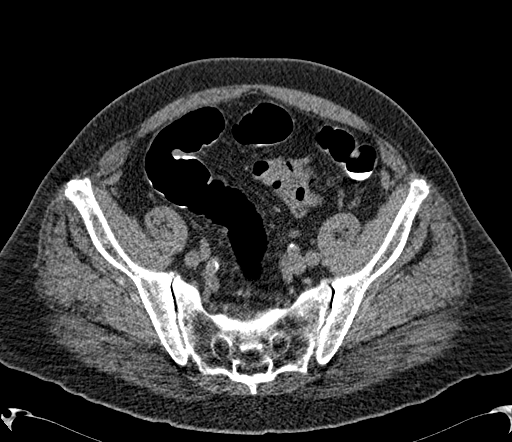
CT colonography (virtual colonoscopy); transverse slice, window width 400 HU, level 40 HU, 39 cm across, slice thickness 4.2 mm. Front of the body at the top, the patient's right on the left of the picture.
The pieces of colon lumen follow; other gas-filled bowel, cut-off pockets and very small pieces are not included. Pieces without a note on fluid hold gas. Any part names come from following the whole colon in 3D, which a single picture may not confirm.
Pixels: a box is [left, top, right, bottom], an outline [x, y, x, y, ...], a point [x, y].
The fluid lies against the back wall of the bowel, so the patient is supine (face up).
Height: about 8 cm below the iliac crests. The open lumen of the colon shows in 4 places.
Sigmoid colon, on the patient's right, at outline [204, 109, 220, 115, 222, 127, 217, 135, 209, 142, 201, 142, 197, 149, 173, 146, 168, 152, 176, 161, 198, 162, 208, 173, 206, 187, 220, 183, 224, 189, 238, 192, 251, 206, 259, 219, 263, 239, 258, 255, 249, 264, 225, 224, 191, 209, 189, 204, 169, 199, 154, 186, 146, 168, 148, 153, 159, 134]: 3.2 cm wide, gas-filled; some tagged residue lies along the wall. Sigmoid colon, near the midline, at [234, 104, 291, 142]: 2.7 cm wide. Sigmoid colon, on the patient's left, at outline [325, 127, 328, 127, 331, 132, 342, 131, 350, 136, 352, 139, 352, 148, 343, 160, 337, 159, 331, 152, 330, 147, 324, 146, 321, 143, 320, 134]: 1.7 cm wide. Sigmoid-descending junction, on the patient's left, at outline [367, 148, 371, 149, 372, 153, 370, 173, 361, 179, 355, 178, 348, 173, 348, 163, 349, 161, 355, 163, 360, 158, 361, 155, 367, 150]: 1.4 cm wide, fluid fills about 30%, contrast-tagged, about 890 HU, up to 8 mm deep, fluid at [348, 170, 370, 179].